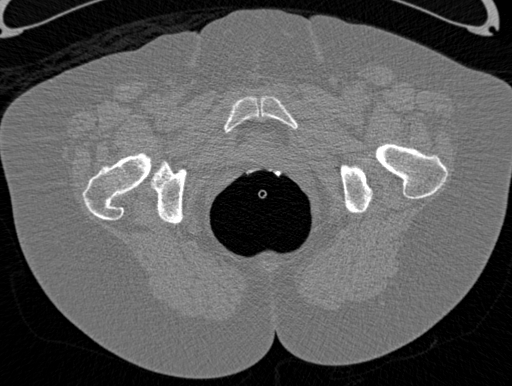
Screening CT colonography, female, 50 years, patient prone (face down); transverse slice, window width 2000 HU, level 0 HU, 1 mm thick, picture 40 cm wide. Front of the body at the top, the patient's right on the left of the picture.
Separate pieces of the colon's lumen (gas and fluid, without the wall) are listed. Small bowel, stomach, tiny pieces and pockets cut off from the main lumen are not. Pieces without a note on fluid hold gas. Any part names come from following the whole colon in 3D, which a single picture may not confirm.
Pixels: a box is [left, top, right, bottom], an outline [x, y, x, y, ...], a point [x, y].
Level: about 16 cm below the top of the iliac crests. One piece of colon lumen.
1. Rectum, across the midline: [210, 171, 310, 255]; 5.8 cm wide; gas-filled; some tagged residue lies along the wall.